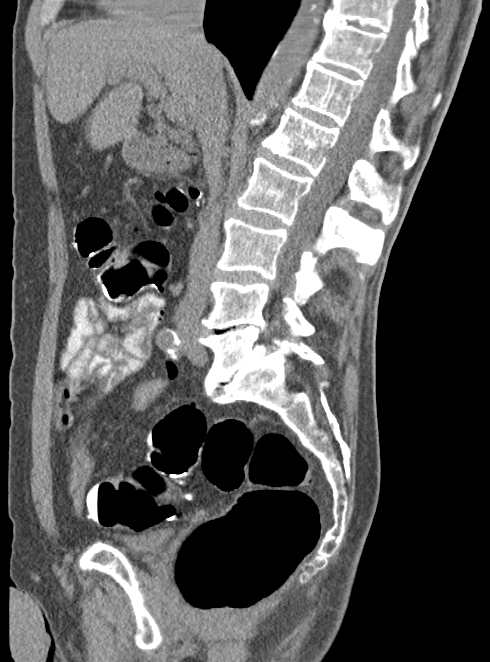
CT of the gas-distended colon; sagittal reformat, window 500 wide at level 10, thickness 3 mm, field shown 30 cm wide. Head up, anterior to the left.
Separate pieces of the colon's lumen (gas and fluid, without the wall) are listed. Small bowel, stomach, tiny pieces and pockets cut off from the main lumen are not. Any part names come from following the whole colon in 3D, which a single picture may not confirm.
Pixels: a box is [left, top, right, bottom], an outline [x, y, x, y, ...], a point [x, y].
The fluid lies against the front wall of the bowel, so the patient is prone (lying on the front).
The plane lies 2 cm right of the midline. Colon lumen: 12 pieces.
| Part | Place | Width | Content |
| --- | --- | --- | --- |
| transverse colon | [77, 220, 109, 255] | 1.7 cm | filled with gas |
| sigmoid colon | outline [103, 484, 110, 484, 113, 492, 119, 492, 123, 484, 131, 485, 135, 492, 148, 495, 157, 508, 170, 507, 173, 512, 170, 516, 162, 517, 141, 529, 136, 529, 117, 517, 112, 517, 110, 524, 94, 521, 90, 516, 87, 499, 94, 485] | 2.0 cm | fluid fills about 15%, contrast-tagged, about 770 HU, up to 8 mm deep, fluid at [87, 485, 100, 521] |
| transverse colon | [90, 251, 108, 266] | 0.5 cm | gas only |
| transverse colon | outline [133, 261, 138, 262, 143, 269, 146, 277, 145, 283, 131, 293, 130, 291, 118, 291, 116, 295, 111, 296, 108, 287, 104, 283, 105, 277, 108, 274, 121, 271, 124, 267, 129, 266] | 1.4 cm | gas, with bright residue at its wall |
| sigmoid colon | [137, 469, 161, 491] | 0.8 cm | gas only |
| transverse colon | [140, 243, 167, 263] | 0.9 cm | no fluid |
| sigmoid colon | [152, 408, 204, 473] | 2.5 cm | gas, with bright residue at its wall |
| transverse colon running into the right colic (hepatic) flexure | [155, 208, 169, 224] | 0.7 cm | gas only |
| right colic (hepatic) flexure | [168, 192, 184, 209] | 0.8 cm | gas only |
| rectum | [177, 492, 318, 607] | 5.3 cm | no fluid |
| sigmoid colon | [203, 421, 250, 489] | 2.5 cm | filled with gas |
| upper rectum or lowest sigmoid colon | [250, 436, 305, 484] | 2.6 cm | filled with gas |